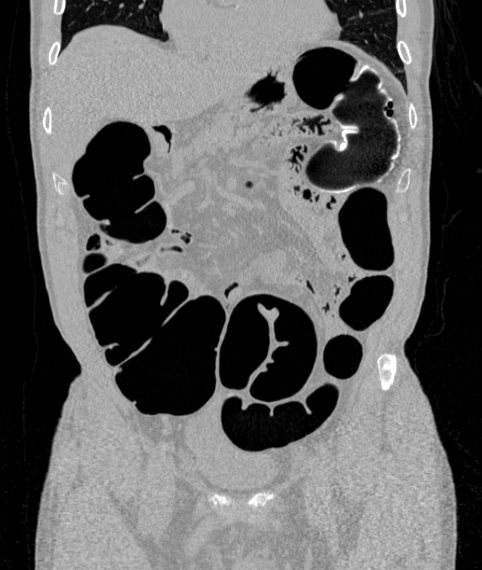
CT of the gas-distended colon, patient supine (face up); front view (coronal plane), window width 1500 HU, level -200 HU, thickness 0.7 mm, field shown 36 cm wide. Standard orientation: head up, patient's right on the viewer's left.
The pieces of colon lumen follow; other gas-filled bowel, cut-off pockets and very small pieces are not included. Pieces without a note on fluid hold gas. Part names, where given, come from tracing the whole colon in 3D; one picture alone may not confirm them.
Pixels: a box is [left, top, right, bottom], an outline [x, y, x, y, ...], a point [x, y].
Colon lumen: 9 pieces.
Transverse colon running into the hepatic flexure, on the patient's right, at [73, 122, 165, 241]: 4.2 cm wide. Ascending colon, on the patient's right, at [84, 254, 104, 272]: 1.1 cm wide. Cecum near the ascending colon, on the patient's right, at [84, 264, 224, 414]: 5.8 cm wide. Sigmoid colon, on the patient's left, at [220, 295, 316, 401]: 3.3 cm wide. Sigmoid colon, on the patient's left, at outline [326, 385, 337, 391, 335, 404, 320, 424, 301, 438, 280, 446, 251, 450, 235, 444, 223, 428, 222, 408, 228, 399, 240, 400, 242, 411, 252, 404, 265, 405, 270, 417, 276, 406, 298, 402, 305, 413, 311, 415, 307, 398]: 3.0 cm wide. Transverse colon near the splenic flexure, on the patient's left, at outline [323, 47, 332, 47, 355, 60, 347, 80, 350, 83, 364, 67, 376, 73, 380, 88, 392, 103, 389, 118, 394, 120, 398, 135, 398, 149, 390, 168, 377, 180, 361, 182, 343, 192, 315, 188, 307, 175, 307, 166, 321, 144, 346, 142, 346, 129, 332, 112, 345, 94, 339, 92, 327, 107, 316, 108, 300, 97, 293, 79, 295, 66, 305, 56, 302, 55]: 3.9 cm wide, gas, with bright residue at its wall. Sigmoid colon, on the patient's left, at [324, 335, 361, 378]: 2.7 cm wide. Descending colon, on the patient's left, at [339, 187, 393, 269]: 3.5 cm wide. Sigmoid-descending junction, on the patient's left, at [340, 276, 392, 330]: 2.9 cm wide.